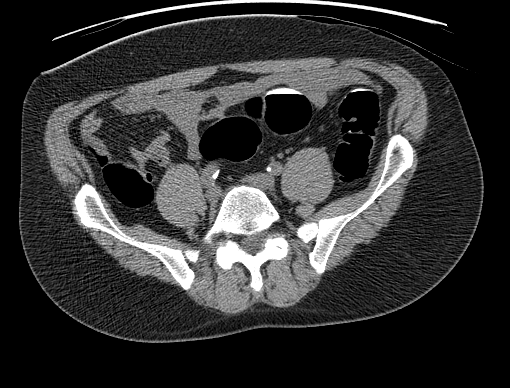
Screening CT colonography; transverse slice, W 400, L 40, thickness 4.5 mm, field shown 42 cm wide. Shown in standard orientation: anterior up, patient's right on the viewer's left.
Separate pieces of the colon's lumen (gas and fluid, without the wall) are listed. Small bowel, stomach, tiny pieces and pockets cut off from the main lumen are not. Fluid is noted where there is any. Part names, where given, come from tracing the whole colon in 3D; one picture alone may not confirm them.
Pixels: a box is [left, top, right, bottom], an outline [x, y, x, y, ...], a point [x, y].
Position: prone (face down), as the fluid layers on the front side.
The slice lies about 3 cm below the top of the iliac crests. Colon lumen: 5 pieces.
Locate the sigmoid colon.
Near the midline, [201, 118, 259, 159], 3.2 cm wide; near the midline, [250, 100, 257, 112], 0.6 cm wide; on the patient's left, [266, 89, 310, 132], 3.1 cm wide, about 10% fluid, contrast-tagged, about 400 HU, up to 6 mm deep, fluid at [269, 89, 298, 95].
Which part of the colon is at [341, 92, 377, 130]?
Sigmoid-descending junction, 2.1 cm wide, gas-filled; some tagged residue lies along the wall.
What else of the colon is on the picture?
Sigmoid-descending junction, on the patient's left, [335, 135, 370, 177], 2.4 cm wide.